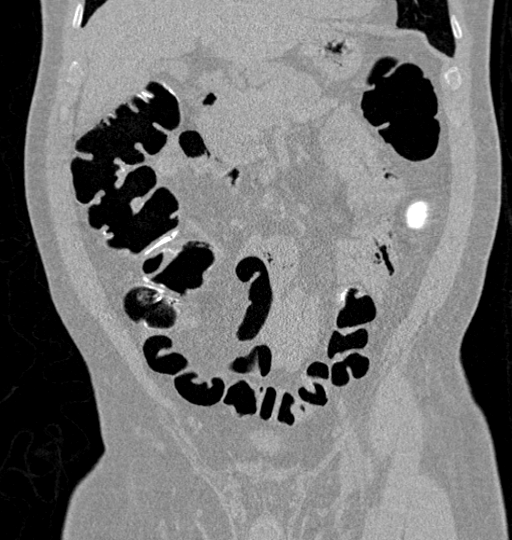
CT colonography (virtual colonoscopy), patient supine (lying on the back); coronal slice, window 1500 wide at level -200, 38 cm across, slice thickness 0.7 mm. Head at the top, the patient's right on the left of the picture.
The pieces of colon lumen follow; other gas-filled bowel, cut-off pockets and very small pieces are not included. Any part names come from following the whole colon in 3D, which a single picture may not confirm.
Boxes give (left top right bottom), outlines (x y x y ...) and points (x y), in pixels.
Colon lumen: 13 pieces.
1. Colon, on the patient's right: outline (151 83 176 93 178 123 171 129 152 123 166 136 154 153 140 141 133 143 142 161 130 164 115 156 112 163 119 168 113 185 119 190 130 172 149 167 155 182 129 200 130 209 138 213 163 188 176 200 168 218 177 221 136 252 111 246 115 235 107 232 108 224 90 223 89 208 106 192 99 189 81 202 71 168 77 157 94 159 76 148 77 142 94 127 110 125 107 117 116 119 123 103 138 113 132 101); 2.8 cm wide; under 5% fluid, tagged (260 HU), fluid at (159 84 176 97) and (134 91 154 102).
2. Colon, on the patient's right: outline (189 243 193 247 194 244 198 243 194 245 198 248 208 249 213 258 201 273 201 282 198 286 186 287 181 293 167 286 162 289 162 292 174 301 172 305 177 309 176 320 173 325 169 328 147 328 141 323 131 320 125 306 128 292 143 278 155 277 160 274 185 247 190 247); 3.0 cm wide; gas, with bright residue at its wall.
3. Colon, on the patient's right: (145 238 171 253); 0.6 cm wide; fluid-filled, almost no gas, tagged bright, near 660 HU.
4. Colon, near the midline: (224 380 255 413); 1.8 cm wide; filled with gas.
5. Colon, near the midline: outline (270 387 275 391 274 400 270 415 266 418 263 418 260 414 261 407 266 395 267 388); 0.8 cm wide; no fluid.
6. Colon, on the patient's left: outline (285 393 289 394 292 398 292 401 289 404 289 412 293 417 291 424 288 424 284 420 280 420 278 418 280 407); 0.8 cm wide; gas-filled, no fluid.
7. Colon, on the patient's left: outline (316 384 320 385 324 391 326 401 323 404 313 403 309 400 304 400 300 396 300 388 303 388 307 392 315 394 317 391 315 387); 0.9 cm wide; no fluid.
8. Colon, on the patient's left: (307 362 327 377); 1.0 cm wide; gas-filled, no fluid.
9. Colon, on the patient's left: outline (359 329 365 330 367 335 366 342 362 347 345 348 343 350 336 351 331 357 329 357 328 348 334 331 336 331 342 336 346 336 354 333); 1.2 cm wide; gas-filled, no fluid.
10. Colon, on the patient's left: outline (353 354 358 354 359 356 368 360 365 373 359 377 355 377 350 366 346 364 345 371 348 377 347 381 340 385 334 384 332 381 333 365 335 363 342 362 347 357); 1.3 cm wide; gas-filled, no fluid.
11. Colon, on the patient's left: outline (351 289 355 290 353 292 353 296 357 300 365 295 370 297 375 311 374 316 372 319 365 322 356 323 352 326 339 327 337 325 337 320 340 311 346 306 348 299 347 296 349 292 352 291 350 290); 1.8 cm wide; gas, with bright residue at its wall.
12. Colon, on the patient's left: (362 58 439 160); 4.1 cm wide; gas-filled, no fluid.
13. Colon, on the patient's left: (407 203 426 226); 1.3 cm wide; fluid-filled, almost no gas, tagged bright, near 1060 HU.